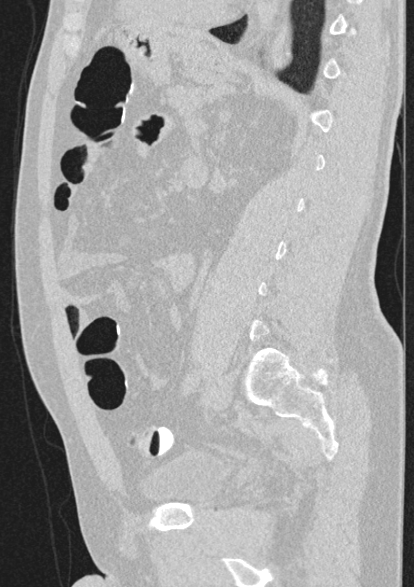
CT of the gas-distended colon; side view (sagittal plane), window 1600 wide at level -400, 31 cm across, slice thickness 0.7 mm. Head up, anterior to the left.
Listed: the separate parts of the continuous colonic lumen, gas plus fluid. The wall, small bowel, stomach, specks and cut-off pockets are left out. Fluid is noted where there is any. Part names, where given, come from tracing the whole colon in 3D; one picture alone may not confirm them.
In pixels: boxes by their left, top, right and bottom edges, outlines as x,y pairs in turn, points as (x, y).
The fluid lies against the back wall of the bowel, so the patient is supine (lying on the back).
The plane lies 4 cm left of the midline. The open lumen of the colon shows in 4 places.
| Part | Place | Width | Content |
| --- | --- | --- | --- |
| transverse colon | outline (108,46,122,53,134,87,128,97,113,106,121,108,119,124,98,135,110,132,111,135,95,140,74,124,71,113,75,106,87,107,85,102,75,98,75,89,84,68,90,65,101,48) | 3.4 cm | a little fluid, contrast-tagged, about 290 HU, fluid at (l=126, t=82, r=134, b=96) |
| sigmoid colon | (l=77, t=317, r=116, b=354) | 2.3 cm | gas |
| sigmoid colon | (l=85, t=359, r=124, b=408) | 2.6 cm | gas |
| sigmoid colon | (l=150, t=429, r=172, b=455) | 1.4 cm | about 70% fluid, tagged bright, near 1160 HU, up to 13 mm deep, fluid at (l=156, t=429, r=172, b=455) |